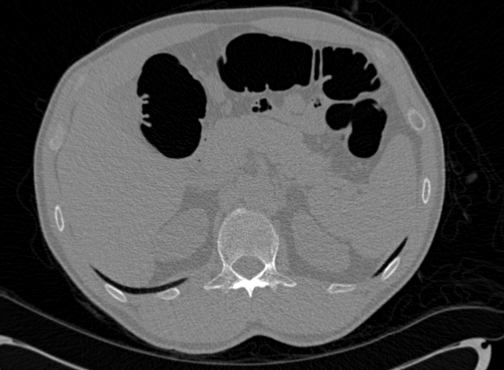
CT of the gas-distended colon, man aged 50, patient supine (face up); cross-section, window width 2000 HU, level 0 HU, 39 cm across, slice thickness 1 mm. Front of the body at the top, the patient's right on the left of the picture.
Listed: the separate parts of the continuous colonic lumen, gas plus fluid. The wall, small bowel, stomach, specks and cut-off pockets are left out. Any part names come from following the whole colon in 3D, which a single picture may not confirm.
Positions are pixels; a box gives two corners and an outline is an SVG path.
The slice lies about 11 cm above the top of the iliac crests. 5 separate pieces of colon lumen.
| Part | Side | Place | Width | Content |
| --- | --- | --- | --- | --- |
| right colic (hepatic) flexure | on the patient's right | x1=137 y1=54 x2=205 y2=157 | 4.2 cm | filled with gas |
| transverse colon | near the midline | x1=218 y1=34 x2=311 y2=91 | 4.1 cm | filled with gas |
| transverse colon | on the patient's left | x1=315 y1=50 x2=319 y2=79 | 0.3 cm | filled with gas |
| transverse colon near the splenic flexure | on the patient's left | x1=323 y1=47 x2=379 y2=99 | 2.6 cm | gas-filled, no fluid |
| descending colon near the splenic flexure | on the patient's left | outline M366 99L373 100L375 102L371 104L378 111L383 110L385 121L376 150L371 155L363 157L355 155L349 149L348 141L353 131L352 121L337 129L332 128L327 122L326 114L332 105L351 104L353 107Z | 2.4 cm | no fluid |
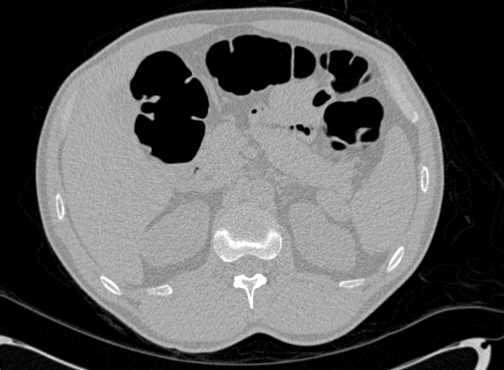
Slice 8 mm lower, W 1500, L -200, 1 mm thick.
5 separate pieces of colon lumen.
| Part | Side | Place | Width | Content |
| --- | --- | --- | --- | --- |
| right colic (hepatic) flexure | on the patient's right | x1=131 y1=51 x2=208 y2=162 | 3.9 cm | gas-filled, no fluid |
| transverse colon | across the midline | x1=206 y1=35 x2=290 y2=94 | 3.9 cm | filled with gas |
| transverse colon | on the patient's left | x1=294 y1=47 x2=314 y2=77 | 1.5 cm | filled with gas |
| descending colon | on the patient's left | x1=324 y1=97 x2=382 y2=143 | 2.6 cm | no fluid |
| transverse colon near the splenic flexure | on the patient's left | x1=328 y1=50 x2=366 y2=91 | 1.8 cm | gas-filled, no fluid |
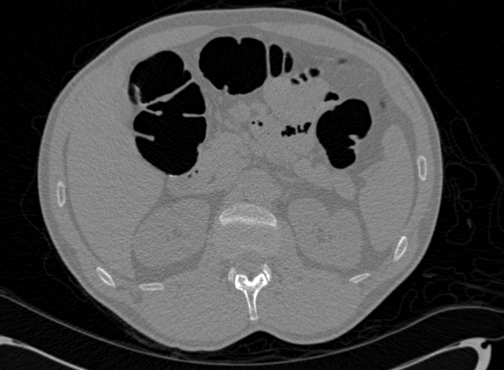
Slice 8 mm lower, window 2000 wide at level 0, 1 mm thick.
The open lumen of the colon shows in 6 places.
| Part | Side | Place | Width | Content |
| --- | --- | --- | --- | --- |
| right colic (hepatic) flexure | on the patient's right | outline M163 51H170L178 56L182 62V71L183 72L187 71L190 75V78H189L181 85L173 89L170 92L161 94L158 96H156L153 99H151L148 101H145L144 102L142 101V96L141 95V90L140 89V87L133 82L130 86L133 90V96L132 97L134 101L131 98L132 97L129 93V89L131 85L130 84V77L133 70L140 62L145 61L149 58L153 57L156 54Z | 3.0 cm | gas only |
| right colic (hepatic) flexure running into the ascending colon | on the patient's right | x1=134 y1=83 x2=205 y2=174 | 3.5 cm | gas-filled, no fluid |
| transverse colon | near the midline | x1=199 y1=37 x2=265 y2=93 | 3.6 cm | no fluid |
| transverse colon | near the midline | x1=270 y1=45 x2=282 y2=76 | 1.0 cm | gas-filled, no fluid |
| transverse colon | on the patient's left | x1=285 y1=54 x2=291 y2=71 | 0.5 cm | gas only |
| descending colon | on the patient's left | outline M352 99L362 101L366 105L370 124L362 137L355 133L347 135L354 142L347 147L353 151L354 159L344 167H336L331 163L327 150L317 136V124L324 113L333 111L337 106Z | 2.6 cm | no fluid |